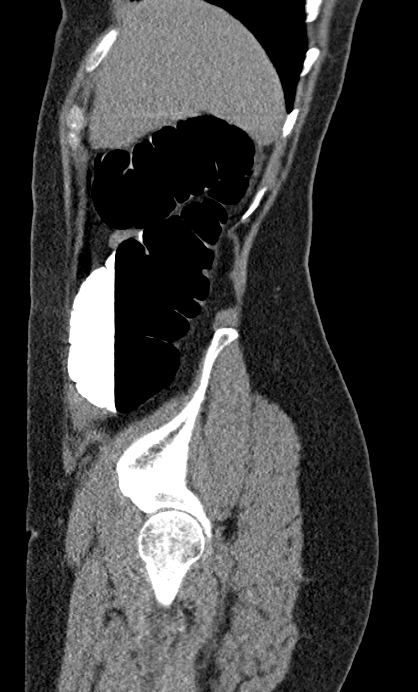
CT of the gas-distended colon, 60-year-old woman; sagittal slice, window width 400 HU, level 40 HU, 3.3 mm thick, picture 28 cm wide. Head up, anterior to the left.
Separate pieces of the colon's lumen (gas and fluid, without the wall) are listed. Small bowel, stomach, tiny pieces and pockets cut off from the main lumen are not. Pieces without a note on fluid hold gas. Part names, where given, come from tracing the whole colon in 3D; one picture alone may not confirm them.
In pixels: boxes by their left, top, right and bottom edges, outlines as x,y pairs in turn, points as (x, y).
Position: prone (lying on the front), as the fluid layers on the anterior side.
The plane lies 11 cm right of the midline. Colon lumen: 5 pieces.
| Part | Place | Width | Content |
| --- | --- | --- | --- |
| colonic loop | outline (174,216,207,249,210,258,199,270,207,282,204,297,190,297,198,306,197,312,187,315,176,307,171,309,186,322,186,330,172,338,142,334,175,350,172,375,165,385,128,409,111,410,92,403,79,392,68,369,75,298,92,272,105,268,121,244,134,241,146,257,151,257,144,241,145,230) | 5.4 cm | 30% of it is fluid, tagged (750 HU), up to 33 mm deep, fluid at (l=68, t=252, r=117, b=410) |
| colonic loop | outline (197,118,214,119,241,131,252,147,250,167,241,174,221,178,215,157,213,183,203,185,194,194,188,190,181,201,171,194,174,205,163,217,143,226,134,217,128,218,127,226,118,228,107,223,96,205,94,185,108,154,126,154,126,166,119,171,126,176,136,168,136,147,148,142,155,150,154,135,167,128,178,133,178,125) | 3.9 cm | gas |
| colonic loop | outline (195,203,199,203,219,226,211,242,206,240,192,228,182,215,186,208) | 1.5 cm | gas |
| colonic loop | (l=207, t=201, r=224, b=219) | 0.6 cm | gas |
| colonic loop | (l=212, t=179, r=244, b=202) | 1.4 cm | gas |